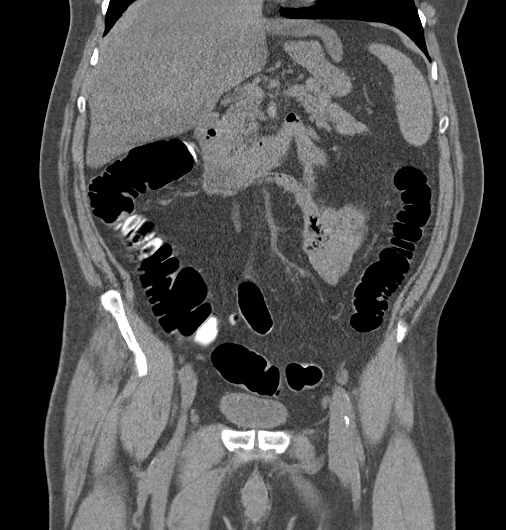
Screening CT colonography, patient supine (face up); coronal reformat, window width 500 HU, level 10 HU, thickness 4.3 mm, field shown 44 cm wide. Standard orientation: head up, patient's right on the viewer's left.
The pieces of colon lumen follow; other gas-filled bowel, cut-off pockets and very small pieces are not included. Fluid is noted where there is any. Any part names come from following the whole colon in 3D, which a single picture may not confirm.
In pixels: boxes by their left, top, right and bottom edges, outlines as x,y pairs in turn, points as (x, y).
Colon lumen: 8 pieces.
| Part | Side | Place | Width | Content |
| --- | --- | --- | --- | --- |
| stretch from the hepatic flexure to the upper cecum or lowest ascending colon | on the patient's right | outline (173,140,185,149,190,169,156,188,149,178,141,181,142,191,130,184,134,195,119,189,132,207,115,217,149,220,151,237,169,247,157,263,176,262,163,277,169,279,167,292,182,270,198,275,204,297,187,313,208,306,205,318,216,319,217,332,205,344,186,338,201,322,189,333,178,326,166,330,161,319,168,313,155,312,162,302,152,302,154,294,148,292,154,285,141,278,147,261,133,255,152,238,127,240,109,224,113,221,96,213,90,196,99,195,90,188,94,180,111,176,108,168,116,162,133,159,133,149) | 3.4 cm | about 20% fluid, tagged (280 HU), fluid at (l=109, t=216, r=154, b=243), (l=134, t=239, r=162, b=260) and (l=187, t=319, r=217, b=343) |
| sigmoid colon | near the midline | outline (225,345,243,347,263,359,265,362,261,371,263,377,271,367,274,367,277,370,277,385,273,392,261,393,241,381,235,382,226,378,212,359,216,349) | 3.0 cm | gas |
| sigmoid colon | near the midline | outline (247,284,252,285,260,293,271,321,269,328,264,332,261,332,252,326,244,315,239,303,240,292,243,289,242,287) | 2.0 cm | gas |
| sigmoid colon | on the patient's left | (l=287, t=364, r=320, b=388) | 1.6 cm | gas |
| junction of the sigmoid and descending colon | on the patient's left | outline (386,249,403,258,407,267,400,273,399,282,396,279,393,281,396,286,392,291,387,285,383,286,389,294,380,290,379,294,368,298,378,303,385,303,384,307,380,306,378,309,382,313,376,310,373,312,374,318,380,319,379,323,366,331,358,330,351,322,352,317,359,313,355,301,368,298,357,295,355,292,363,282,362,279,367,270,372,265,381,262,381,253) | 2.0 cm | gas |
| junction of the sigmoid and descending colon | on the patient's left | (l=393, t=239, r=412, b=249) | 0.5 cm | gas |
| descending colon | on the patient's left | (l=394, t=224, r=420, b=240) | 1.1 cm | gas |
| descending colon | on the patient's left | (l=395, t=169, r=429, b=225) | 1.6 cm | gas |